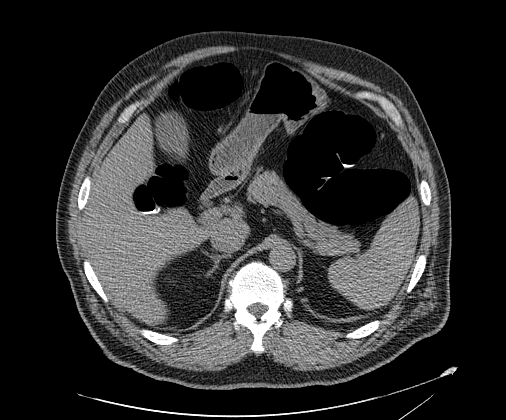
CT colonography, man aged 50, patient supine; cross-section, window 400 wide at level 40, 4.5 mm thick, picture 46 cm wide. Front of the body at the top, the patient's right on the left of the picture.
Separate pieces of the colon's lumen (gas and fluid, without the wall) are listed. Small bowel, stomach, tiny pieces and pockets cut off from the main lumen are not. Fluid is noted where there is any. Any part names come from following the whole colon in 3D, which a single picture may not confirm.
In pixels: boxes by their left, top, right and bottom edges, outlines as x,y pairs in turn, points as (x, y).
The slice lies about 19 cm above the iliac crests. 4 separate pieces of colon lumen.
Hepatic flexure, on the patient's right, at (l=136, t=187, r=153, b=211): 1.4 cm wide, gas-filled; some tagged residue lies along the wall. Hepatic flexure, on the patient's right, at outline (162,166,165,167,171,174,171,181,175,182,179,186,177,190,175,188,160,202,157,202,149,188,149,184,155,177,159,179,162,179,164,177,162,174,158,172): 1.8 cm wide. Transverse colon, on the patient's right, at (l=181, t=65, r=241, b=109): 3.7 cm wide. Left colic (splenic) flexure running into the transverse colon, on the patient's left, at outline (333,112,363,120,372,129,374,139,370,148,351,163,344,162,335,150,341,168,333,174,320,175,318,178,323,181,315,191,347,171,393,172,405,178,408,188,389,210,362,221,332,222,312,212,288,182,284,170,291,144,315,118): 4.7 cm wide, gas-filled; some tagged residue lies along the wall.